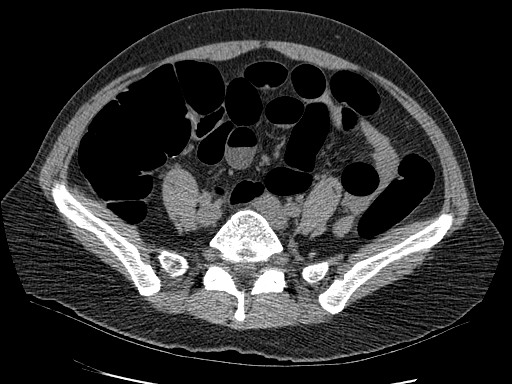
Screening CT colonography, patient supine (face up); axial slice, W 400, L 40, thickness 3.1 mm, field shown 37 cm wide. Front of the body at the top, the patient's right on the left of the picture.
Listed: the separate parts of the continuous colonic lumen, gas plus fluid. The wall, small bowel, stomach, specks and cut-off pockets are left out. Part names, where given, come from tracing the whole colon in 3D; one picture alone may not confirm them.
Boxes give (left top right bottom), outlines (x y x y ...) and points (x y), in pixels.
Level: about 2 cm below the iliac crests. Colon lumen: 4 pieces.
Stretch from the ascending colon to the cecum, on the patient's right, at outline (165 65 170 66 181 96 185 110 182 117 189 124 188 137 175 154 170 155 162 148 162 163 133 173 136 179 150 180 144 196 107 198 97 191 82 168 82 140 89 134 101 141 104 137 90 129 94 128 94 119 111 102 121 107 118 96 128 93): 4.6 cm wide, no fluid. Ascending colon, on the patient's right, at (109 203 144 220): 1.3 cm wide, no fluid. Cecum, on the patient's right, at (177 62 222 111): 2.8 cm wide, gas-filled, no fluid. Junction of the sigmoid and descending colon, on the patient's left, at outline (412 156 424 161 431 169 433 177 429 190 392 224 378 232 363 234 360 231 363 217 393 182 406 178 399 168): 2.3 cm wide, filled with gas.